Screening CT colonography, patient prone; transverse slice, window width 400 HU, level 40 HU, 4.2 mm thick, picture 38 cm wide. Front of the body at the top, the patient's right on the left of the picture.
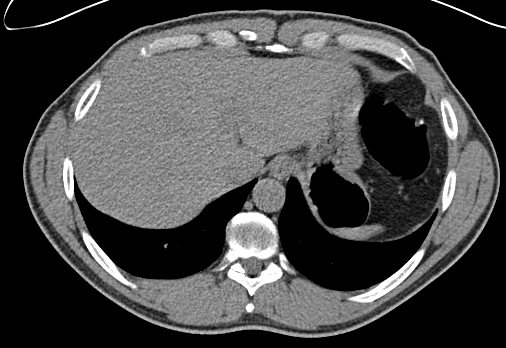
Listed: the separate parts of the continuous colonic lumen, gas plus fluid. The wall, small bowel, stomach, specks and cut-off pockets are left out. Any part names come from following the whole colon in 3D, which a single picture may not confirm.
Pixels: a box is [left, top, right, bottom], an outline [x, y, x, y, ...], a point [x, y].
The slice lies about 21 cm above the iliac crests. The open lumen of the colon shows in 2 places.
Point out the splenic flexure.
On the patient's left, [362, 105, 378, 118], 0.6 cm wide, gas-filled, no fluid; on the patient's left, [363, 106, 426, 176], 3.6 cm wide, filled with gas.